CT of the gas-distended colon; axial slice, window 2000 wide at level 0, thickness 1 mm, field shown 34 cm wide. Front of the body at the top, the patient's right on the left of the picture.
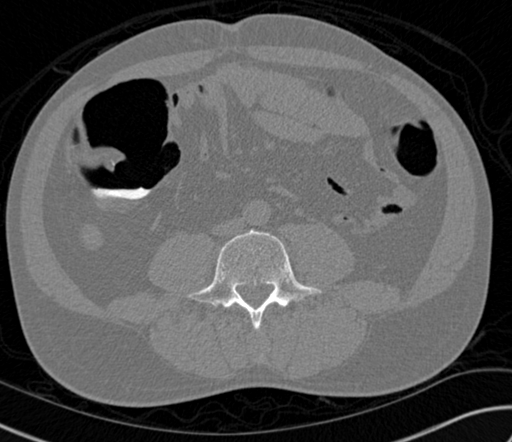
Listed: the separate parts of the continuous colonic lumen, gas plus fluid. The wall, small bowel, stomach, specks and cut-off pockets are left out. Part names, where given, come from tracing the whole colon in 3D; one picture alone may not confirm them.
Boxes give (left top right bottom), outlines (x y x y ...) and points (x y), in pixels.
Patient supine (face up): fluid settles along the posterior wall.
The slice lies about 2 cm above the top of the iliac crests. 2 separate pieces of colon lumen.
Cecum near the ascending colon, on the patient's right, at (83 79 179 198): 4.6 cm wide, about 5% fluid, tagged bright, near 880 HU, up to 9 mm deep, fluid at (93 185 149 198). Descending colon, on the patient's left, at (397 122 436 174): 2.5 cm wide, no fluid.